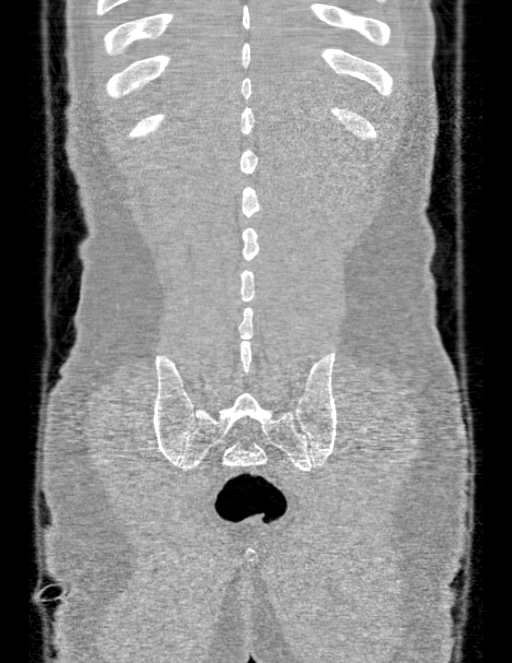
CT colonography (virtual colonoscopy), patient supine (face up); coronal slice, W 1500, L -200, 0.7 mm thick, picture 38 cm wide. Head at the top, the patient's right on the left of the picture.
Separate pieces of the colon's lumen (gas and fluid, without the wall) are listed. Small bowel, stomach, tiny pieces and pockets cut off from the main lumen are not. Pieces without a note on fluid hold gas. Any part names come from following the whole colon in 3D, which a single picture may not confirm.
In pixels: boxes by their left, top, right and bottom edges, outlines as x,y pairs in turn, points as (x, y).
Colon lumen: one piece.
| Part | Side | Place | Width |
| --- | --- | --- | --- |
| rectum | near the midline | (l=215, t=474, r=285, b=522) | 2.9 cm |